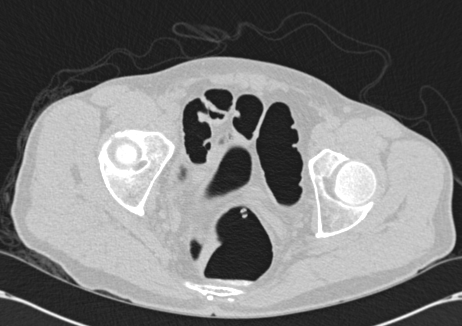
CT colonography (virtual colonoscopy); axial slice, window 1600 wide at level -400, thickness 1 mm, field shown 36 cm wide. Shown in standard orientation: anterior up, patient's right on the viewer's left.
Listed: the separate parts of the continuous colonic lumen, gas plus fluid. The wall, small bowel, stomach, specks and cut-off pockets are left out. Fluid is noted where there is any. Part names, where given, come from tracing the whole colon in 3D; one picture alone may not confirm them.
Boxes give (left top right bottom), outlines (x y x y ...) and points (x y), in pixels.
The fluid lies against the posterior wall of the bowel, so the patient is supine.
Height: about 12 cm below the top of the iliac crests. The open lumen of the colon shows in 4 places.
Rectum, near the midline, at (191 241 200 257): 0.7 cm wide. Rectum, near the midline, at (205 207 271 286): 4.0 cm wide, fluid fills about 5%, tagged (220 HU), up to 7 mm deep, fluid at (217 278 254 286). Upper rectum or lowest sigmoid colon, near the midline, at outline (233 148 240 148 249 155 250 170 248 179 235 188 225 192 217 191 218 193 212 194 209 189 219 166 225 155): 2.5 cm wide. Sigmoid colon, on the patient's left, at (256 102 302 204): 3.0 cm wide.